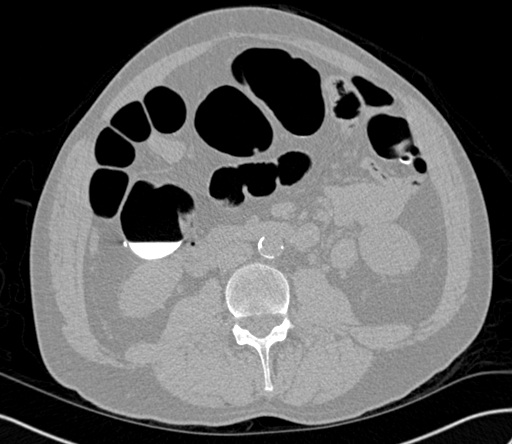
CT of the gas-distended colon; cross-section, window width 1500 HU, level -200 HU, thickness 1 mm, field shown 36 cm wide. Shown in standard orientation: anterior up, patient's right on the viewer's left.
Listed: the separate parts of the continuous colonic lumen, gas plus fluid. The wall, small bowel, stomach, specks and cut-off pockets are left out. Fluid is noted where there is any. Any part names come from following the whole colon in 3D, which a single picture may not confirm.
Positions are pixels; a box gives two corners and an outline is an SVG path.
Patient supine: fluid settles along the back wall.
Height: about 4 cm above the top of the iliac crests. The open lumen of the colon shows in 5 places.
1. Ascending colon near the right colic (hepatic) flexure, on the patient's right: x1=121 y1=181 x2=192 y2=260; 4.0 cm wide; about 20% fluid, contrast-tagged, about 1090 HU, up to 16 mm deep, fluid at x1=126 y1=239 x2=180 y2=260.
2. Transverse colon, near the midline: x1=195 y1=86 x2=271 y2=155; 4.2 cm wide.
3. Transverse colon, near the midline: outline M254 48L282 50L317 72L323 117L312 133L291 132L255 94L243 75L242 82L237 80L232 70L234 60Z; 4.0 cm wide.
4. Descending colon, on the patient's left: x1=368 y1=115 x2=409 y2=157; 2.2 cm wide.
5. Descending colon, on the patient's left: x1=414 y1=158 x2=425 y2=172; 0.7 cm wide.